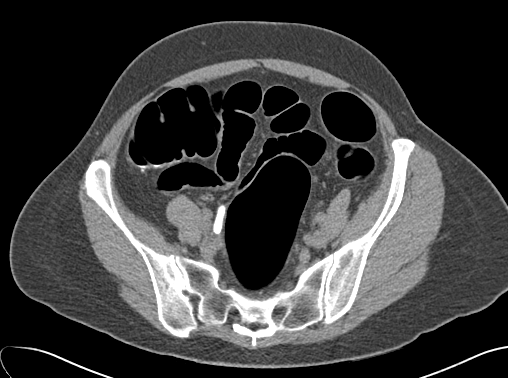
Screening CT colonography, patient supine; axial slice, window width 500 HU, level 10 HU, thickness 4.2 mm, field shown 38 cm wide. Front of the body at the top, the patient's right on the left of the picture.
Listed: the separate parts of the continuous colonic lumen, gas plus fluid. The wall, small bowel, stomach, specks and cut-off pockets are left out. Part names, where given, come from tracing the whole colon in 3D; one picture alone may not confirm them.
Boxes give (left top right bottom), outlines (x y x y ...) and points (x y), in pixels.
Height: about 6 cm below the top of the iliac crests. 5 separate pieces of colon lumen.
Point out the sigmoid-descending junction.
On the patient's left, outline (361 150 366 152 370 157 372 162 371 167 365 172 354 173 347 177 344 176 340 171 339 163 354 156), 1.4 cm wide, gas only.
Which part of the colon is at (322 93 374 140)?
Sigmoid colon, 3.1 cm wide, filled with gas.
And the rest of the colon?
Ascending colon near the cecum, on the patient's right, (130 145 143 163), 0.5 cm wide, no fluid.
Cecum near the ascending colon, on the patient's right, (136 87 215 163), 2.7 cm wide, gas only.
Sigmoid colon near the rectum, near the midline, (226 158 309 284), 5.1 cm wide, no fluid.